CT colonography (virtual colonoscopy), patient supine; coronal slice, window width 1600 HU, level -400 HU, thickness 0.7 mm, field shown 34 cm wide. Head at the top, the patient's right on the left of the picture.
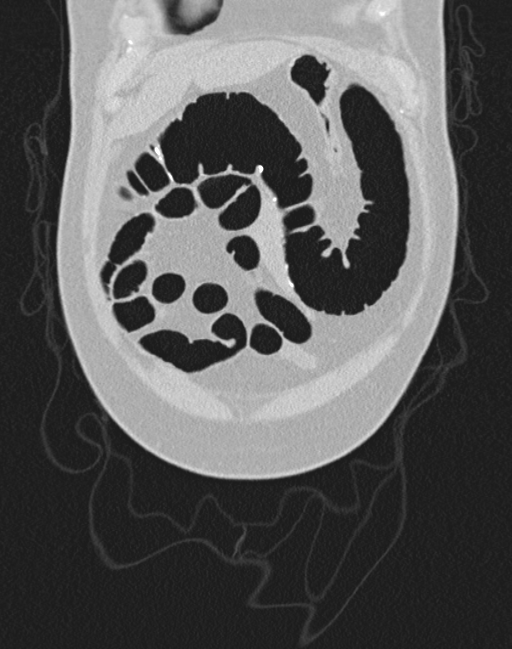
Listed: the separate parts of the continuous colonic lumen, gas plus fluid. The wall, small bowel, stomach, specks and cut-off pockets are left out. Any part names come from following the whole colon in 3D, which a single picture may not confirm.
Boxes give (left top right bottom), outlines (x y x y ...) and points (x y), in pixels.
The open lumen of the colon shows in 5 places.
1. Colon, on the patient's right: (128 171 147 193); 0.5 cm wide; gas only.
2. Colon, on the patient's right: outline (145 153 149 154 156 162 161 165 168 179 168 183 157 190 150 189 136 169 136 163); 1.5 cm wide; gas only.
3. Colon, across the midline: outline (222 92 226 100 232 92 251 95 270 109 294 137 300 147 295 161 306 162 306 168 297 176 308 174 311 179 305 200 279 206 277 194 263 178 263 165 258 163 252 173 240 172 228 163 224 170 209 174 204 173 199 162 198 174 190 183 174 179 165 163 162 136 171 123 182 121 186 107 196 103 200 96); 4.5 cm wide; gas, with bright residue at its wall.
4. Colon, on the patient's left: outline (306 205 307 207 312 209 312 221 308 224 296 226 293 227 291 230 286 231 287 228 284 224 285 216 290 211 305 207); 1.2 cm wide; gas-filled, no fluid.
5. Colon, on the patient's left: outline (352 85 375 98 399 137 407 184 408 229 402 263 380 296 372 304 365 302 363 309 354 314 346 314 344 309 335 314 313 308 296 292 285 244 287 235 318 226 323 234 317 240 330 241 321 257 328 258 337 248 343 268 350 268 346 253 349 241 361 238 355 232 360 227 359 215 369 213 365 207 374 203 363 195 363 170 358 166 341 114 341 97); 3.4 cm wide; gas only.